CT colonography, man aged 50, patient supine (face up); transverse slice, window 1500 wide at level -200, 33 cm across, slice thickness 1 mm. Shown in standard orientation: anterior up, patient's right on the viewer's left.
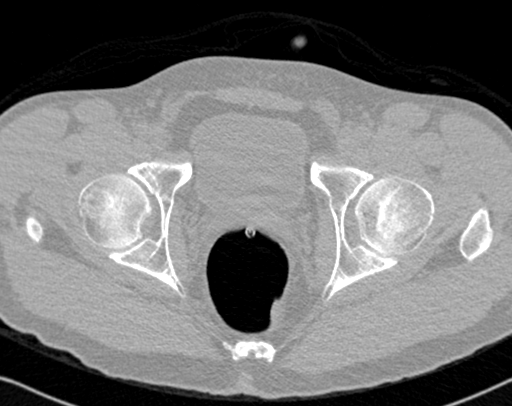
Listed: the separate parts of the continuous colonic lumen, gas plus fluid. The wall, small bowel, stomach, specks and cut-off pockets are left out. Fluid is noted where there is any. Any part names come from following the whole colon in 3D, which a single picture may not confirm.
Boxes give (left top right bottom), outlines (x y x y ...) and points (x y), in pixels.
Height: about 15 cm below the iliac crests. Colon lumen: one piece.
| Part | Side | Place | Width |
| --- | --- | --- | --- |
| rectum | near the midline | (207 229 287 331) | 4.7 cm |